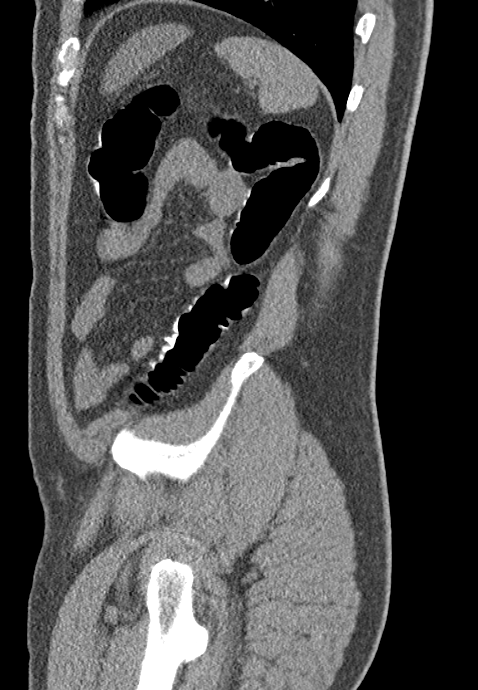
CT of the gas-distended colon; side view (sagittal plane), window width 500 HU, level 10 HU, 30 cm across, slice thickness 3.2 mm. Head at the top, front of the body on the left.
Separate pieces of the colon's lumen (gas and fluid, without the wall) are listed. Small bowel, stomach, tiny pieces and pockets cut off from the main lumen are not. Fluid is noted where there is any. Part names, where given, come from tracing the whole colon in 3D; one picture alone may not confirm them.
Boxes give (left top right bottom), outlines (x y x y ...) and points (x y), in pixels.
The fluid lies against the front wall of the bowel, so the patient is prone (lying on the front).
The plane lies 9 cm left of the midline. 4 separate pieces of colon lumen.
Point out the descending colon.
Descending colon near the sigmoid colon, outline (246 275 256 280 251 283 256 294 247 306 238 310 239 317 224 312 222 318 226 325 214 323 219 331 217 336 190 364 190 370 170 361 179 371 174 374 180 381 173 381 173 387 165 384 166 390 156 384 151 375 169 358 163 348 169 342 166 338 175 332 176 320 190 314 211 288 217 285 227 292 230 288 225 282 228 278), 2.3 cm wide, fluid fills about 5%, contrast-tagged, about 460 HU, fluid at (163 322 179 351); outline (272 122 301 128 309 134 316 151 317 170 262 252 247 262 239 262 232 245 234 236 230 234 240 228 237 221 242 220 254 186 281 168 294 168 310 160 307 156 290 155 252 170 237 169 233 152 223 144 225 129 220 127 231 124 239 128 242 142 251 145 260 128), 2.7 cm wide, a trace of fluid.
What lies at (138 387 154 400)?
Sigmoid-descending junction, 0.5 cm wide.
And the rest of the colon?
Splenic flexure running into the transverse colon, outline (157 88 171 90 176 101 167 113 159 113 142 102 159 125 144 164 129 170 131 176 141 175 145 182 141 211 133 218 115 218 97 193 95 181 101 181 90 172 92 156 105 147 105 124), 3.1 cm wide, under 5% fluid, tagged bright, near 340 HU, up to 4 mm deep, fluid at (95 181 100 194).